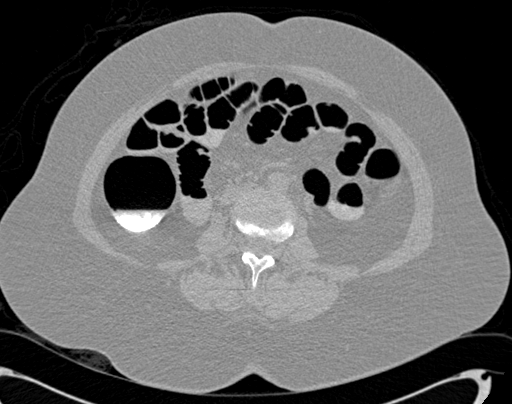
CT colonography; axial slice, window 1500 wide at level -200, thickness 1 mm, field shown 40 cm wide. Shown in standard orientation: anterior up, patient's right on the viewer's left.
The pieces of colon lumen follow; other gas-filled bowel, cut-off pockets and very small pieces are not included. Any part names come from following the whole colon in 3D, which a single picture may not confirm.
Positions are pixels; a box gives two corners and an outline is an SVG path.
Position: supine (lying on the back), as the fluid layers on the posterior side.
Level: about 5 cm above the top of the iliac crests. Colon lumen: 2 pieces.
1. Ascending colon, on the patient's right: x1=104 y1=156 x2=175 y2=232; 5.1 cm wide; about 20% fluid, contrast-tagged, about 1230 HU, up to 20 mm deep, fluid at x1=114 y1=208 x2=164 y2=232.
2. Descending colon, on the patient's left: x1=366 y1=149 x2=398 y2=178; 2.2 cm wide; gas-filled, no fluid.